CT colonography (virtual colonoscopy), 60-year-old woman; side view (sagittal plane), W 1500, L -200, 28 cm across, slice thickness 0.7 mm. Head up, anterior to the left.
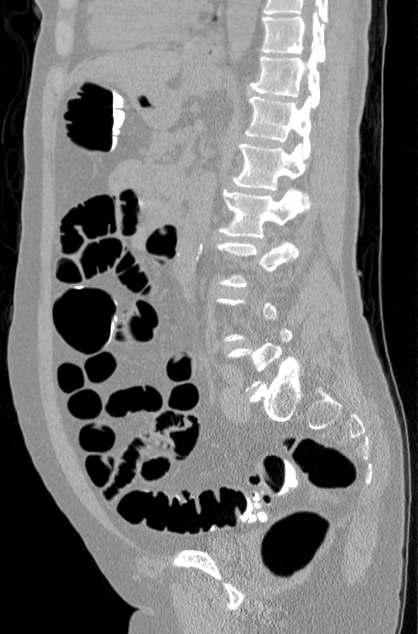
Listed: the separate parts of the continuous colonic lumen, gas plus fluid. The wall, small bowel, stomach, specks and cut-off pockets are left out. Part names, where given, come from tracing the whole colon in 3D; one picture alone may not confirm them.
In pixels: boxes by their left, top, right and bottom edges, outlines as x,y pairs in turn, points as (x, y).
Position: supine, as the fluid layers on the posterior side.
The plane lies 2 cm left of the midline. Colon lumen: 6 pieces.
| Part | Place | Width | Content |
| --- | --- | --- | --- |
| transverse colon | (l=53, t=289, r=114, b=353) | 3.7 cm | gas-filled; some tagged residue lies along the wall |
| transverse colon near the splenic flexure | (l=65, t=84, r=124, b=151) | 3.2 cm | about 15% fluid, tagged bright, near 2310 HU, up to 10 mm deep, fluid at (l=110, t=92, r=124, b=148) |
| sigmoid colon | outline (221,487,242,493,244,500,253,507,252,520,236,505,233,507,234,525,214,523,207,530,199,526,195,532,179,532,169,530,166,525,160,530,152,528,145,517,138,523,131,523,118,511,121,499,133,491,151,492,153,497,161,492,169,507,174,498,180,507,186,503,188,501,183,494,186,491,199,515,202,511,201,493,211,491,215,501,220,503) | 1.9 cm | a little fluid, tagged bright, near 1370 HU, up to 8 mm deep, fluid at (l=243, t=501, r=254, b=518) |
| rectum | (l=262, t=513, r=327, b=575) | 3.3 cm | gas-filled, no fluid |
| sigmoid colon | outline (269,456,285,459,294,470,296,485,283,492,282,494,280,494,278,491,275,491,271,486,271,484,273,485,275,482,269,475,264,463,266,457) | 1.6 cm | 45% of it is fluid, contrast-tagged, about 1150 HU, up to 13 mm deep, fluid at (l=277, t=459, r=296, b=491) |
| upper rectum or lowest sigmoid colon | (l=293, t=439, r=354, b=486) | 2.5 cm | no fluid |